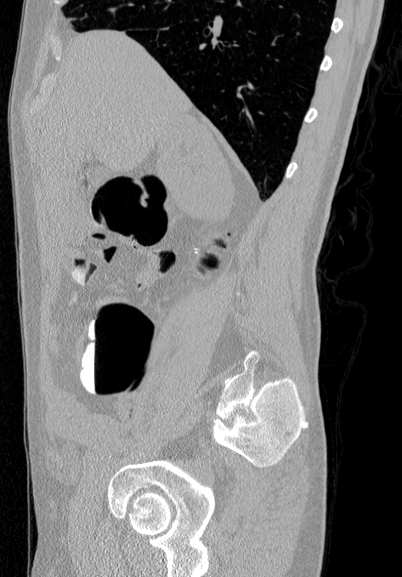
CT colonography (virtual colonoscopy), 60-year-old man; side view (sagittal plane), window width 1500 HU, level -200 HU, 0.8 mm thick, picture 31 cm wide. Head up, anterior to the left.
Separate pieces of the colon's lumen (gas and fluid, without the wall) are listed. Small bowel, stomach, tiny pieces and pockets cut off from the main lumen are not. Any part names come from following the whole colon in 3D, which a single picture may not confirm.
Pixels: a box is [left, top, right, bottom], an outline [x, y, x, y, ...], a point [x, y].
Position: prone (lying on the front), as the fluid layers on the anterior side.
The plane lies 6 cm right of the midline. The open lumen of the colon shows in 2 places.
1. Cecum: [81, 303, 153, 394]; 4.6 cm wide; fluid fills about 15%, tagged (990 HU), up to 12 mm deep, fluid at [81, 321, 96, 393].
2. Transverse colon near the right colic (hepatic) flexure: [92, 176, 167, 245]; 3.2 cm wide; gas only.